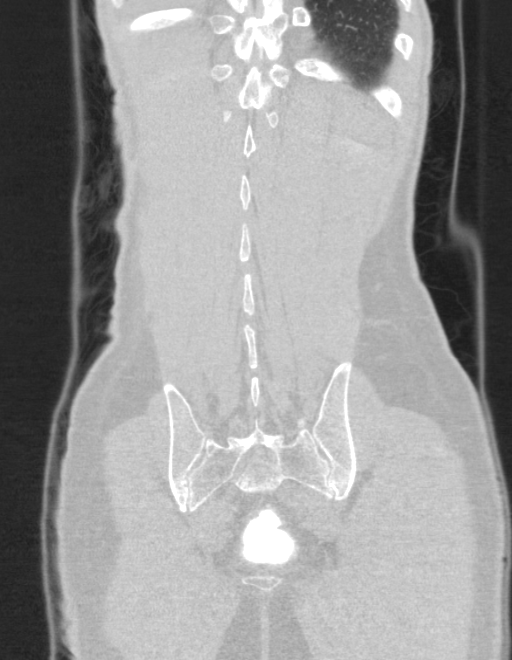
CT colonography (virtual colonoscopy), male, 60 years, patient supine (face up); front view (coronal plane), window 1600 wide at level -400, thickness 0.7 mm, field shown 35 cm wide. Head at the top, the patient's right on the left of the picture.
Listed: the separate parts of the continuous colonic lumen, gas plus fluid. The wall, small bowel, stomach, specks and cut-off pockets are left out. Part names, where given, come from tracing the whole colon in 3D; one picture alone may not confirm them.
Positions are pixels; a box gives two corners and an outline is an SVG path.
One piece of colon lumen.
1. Rectum, near the midline: x1=240 y1=507 x2=297 y2=563; 2.9 cm wide; filled with fluid, tagged (800 HU).